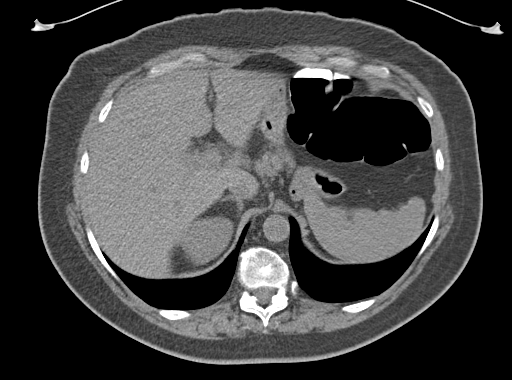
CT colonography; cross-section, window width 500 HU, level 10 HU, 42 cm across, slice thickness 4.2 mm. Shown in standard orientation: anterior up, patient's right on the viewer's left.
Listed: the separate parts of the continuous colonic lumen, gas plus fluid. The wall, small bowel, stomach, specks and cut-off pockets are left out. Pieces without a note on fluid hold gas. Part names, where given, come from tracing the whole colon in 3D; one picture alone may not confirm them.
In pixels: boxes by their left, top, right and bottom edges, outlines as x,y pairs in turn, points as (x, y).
Patient prone (lying on the front): fluid settles along the front wall.
Height: about 17 cm above the top of the iliac crests. Colon lumen: one piece.
1. Left colic (splenic) flexure running into the transverse colon, on the patient's left: outline (304,69,328,70,346,76,350,82,345,91,336,87,334,80,323,83,323,96,338,99,330,107,329,115,352,99,408,102,428,125,428,144,423,149,410,150,402,140,399,144,404,155,379,164,367,161,364,154,356,159,338,160,314,153,307,145,314,131,309,131,300,143,288,127,289,118,297,112,291,84); 4.8 cm wide; 5% of it is fluid, contrast-tagged, about 760 HU, up to 10 mm deep, fluid at (l=294, t=69, r=347, b=80).
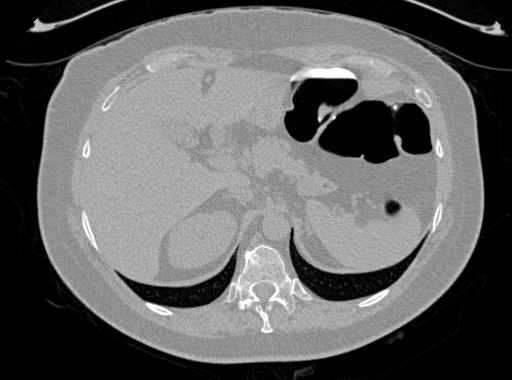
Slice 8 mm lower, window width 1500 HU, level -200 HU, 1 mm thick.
3 separate pieces of colon lumen.
1. Transverse colon, on the patient's left: outline (309,68,347,70,354,75,356,89,338,104,322,101,316,110,319,125,311,138,301,141,289,133,285,116,294,109,293,98,304,83,303,79,292,78); 2.9 cm wide; about 20% fluid, contrast-tagged, about 730 HU, up to 11 mm deep, fluid at (l=292, t=68, r=354, b=80).
2. Left colic (splenic) flexure, on the patient's left: (l=319, t=101, r=431, b=162); 4.1 cm wide.
3. Descending colon, on the patient's left: (l=387, t=202, r=398, b=212); 0.8 cm wide.
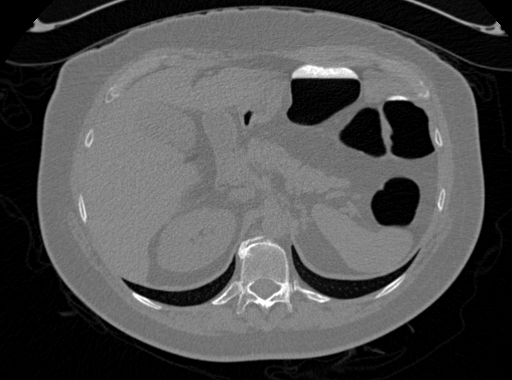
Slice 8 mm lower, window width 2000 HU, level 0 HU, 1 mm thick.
The open lumen of the colon shows in 4 places.
1. Transverse colon, on the patient's left: (l=287, t=65, r=359, b=124); 4.2 cm wide; 25% of it is fluid, tagged bright, near 800 HU, up to 12 mm deep, fluid at (l=292, t=65, r=356, b=79).
2. Left colic (splenic) flexure, on the patient's left: (l=341, t=108, r=384, b=155); 2.8 cm wide.
3. Descending colon, on the patient's left: (l=372, t=178, r=418, b=224); 3.2 cm wide.
4. Left colic (splenic) flexure, on the patient's left: (l=384, t=96, r=433, b=157); 3.0 cm wide; fluid fills about 5%, tagged bright, near 680 HU, up to 5 mm deep, fluid at (l=388, t=96, r=410, b=101).